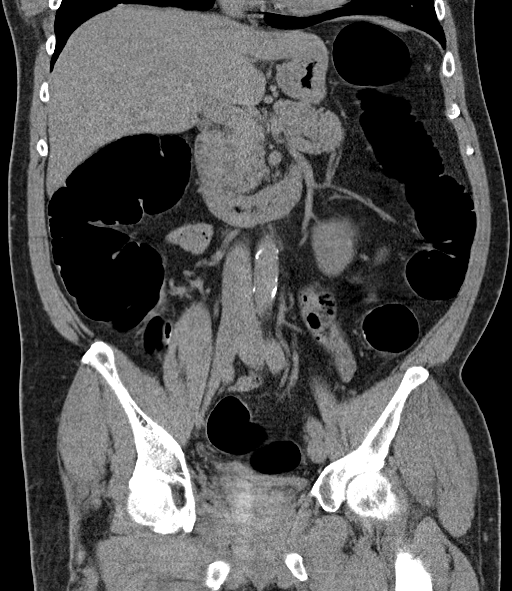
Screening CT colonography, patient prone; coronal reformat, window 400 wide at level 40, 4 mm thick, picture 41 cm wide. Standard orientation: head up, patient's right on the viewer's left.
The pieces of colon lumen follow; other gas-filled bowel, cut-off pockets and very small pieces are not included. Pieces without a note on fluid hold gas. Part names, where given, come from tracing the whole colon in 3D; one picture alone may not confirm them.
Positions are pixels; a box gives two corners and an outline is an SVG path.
The open lumen of the colon shows in 7 places.
1. Right colic (hepatic) flexure running into the ascending colon, on the patient's right: outline M145 135L155 138L157 155L165 161L164 138L180 139L188 148V172L176 200L148 212L140 196L136 221L130 222L133 215L111 223L99 217L83 221L125 236L109 253L113 262L133 244L138 250L148 247L159 259L154 302L136 322L121 326L118 320L135 302L106 319L95 318L70 293L63 266L55 262L53 241L60 237L52 236L49 207L86 161L119 140Z; 5.1 cm wide.
2. Upper cecum or lowest ascending colon, on the patient's right: x1=147 y1=321 x2=157 y2=346; 0.7 cm wide.
3. Sigmoid colon, near the midline: x1=208 y1=398 x2=257 y2=450; 2.6 cm wide.
4. Sigmoid colon, near the midline: x1=256 y1=443 x2=298 y2=470; 1.9 cm wide.
5. Splenic flexure, on the patient's left: x1=334 y1=23 x2=407 y2=82; 4.4 cm wide.
6. Descending colon, on the patient's left: outline M371 97L404 106L405 115L412 124L419 125L429 148L436 154L440 168L436 177L451 180L471 202L469 212L473 213L474 228L465 269L455 294L448 297L418 293L407 276L409 263L420 254L426 262L434 259L433 251L449 260L460 257L437 246L453 245V238L431 241L424 236L418 223V209L408 193L411 180L379 158L362 121L367 112L371 111L373 116L378 111L373 106L367 108L372 104Z; 4.2 cm wide.
7. Junction of the sigmoid and descending colon, on the patient's left: x1=364 y1=305 x2=416 y2=350; 3.6 cm wide.